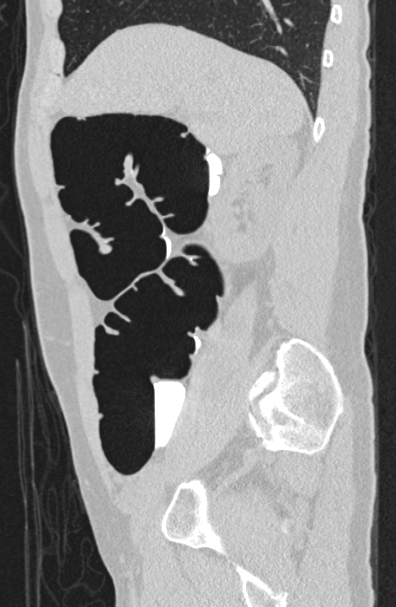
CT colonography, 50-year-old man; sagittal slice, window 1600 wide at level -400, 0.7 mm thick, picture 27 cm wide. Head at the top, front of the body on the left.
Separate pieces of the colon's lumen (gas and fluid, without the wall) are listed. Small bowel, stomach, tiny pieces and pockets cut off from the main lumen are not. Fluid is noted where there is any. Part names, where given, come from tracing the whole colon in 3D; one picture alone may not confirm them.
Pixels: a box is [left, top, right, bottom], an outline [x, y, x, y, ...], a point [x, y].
Position: supine (face up), as the fluid layers on the posterior side.
The plane lies 6 cm right of the midline. The open lumen of the colon shows in 2 places.
Stretch from the transverse colon to the ascending colon at outline [113, 113, 160, 116, 184, 125, 179, 136, 190, 133, 208, 148, 221, 171, 200, 225, 177, 233, 164, 220, 175, 214, 162, 214, 155, 206, 164, 197, 146, 194, 137, 180, 139, 164, 133, 168, 133, 155, 124, 156, 123, 176, 113, 183, 132, 191, 126, 207, 141, 200, 157, 217, 170, 253, 113, 297, 101, 299, 79, 272, 70, 234, 89, 234, 102, 255, 112, 251, 109, 243, 115, 239, 94, 228, 99, 221, 77, 221, 63, 208, 59, 191, 65, 185, 56, 182, 51, 133, 65, 117]: 4.8 cm wide, under 5% fluid, contrast-tagged, about 1020 HU, up to 13 mm deep, fluid at [203, 148, 221, 195] and [159, 231, 170, 256]. Stretch from the ascending colon to the cecum at outline [187, 246, 202, 248, 214, 261, 222, 293, 214, 296, 211, 323, 186, 332, 199, 346, 188, 354, 185, 375, 149, 376, 151, 383, 180, 384, 183, 402, 167, 441, 134, 473, 124, 474, 102, 447, 104, 415, 93, 384, 99, 373, 96, 328, 118, 335, 105, 323, 107, 314, 130, 322, 115, 302, 131, 288, 136, 292, 135, 283, 151, 274, 184, 296, 163, 268, 175, 257, 198, 266, 194, 260, 201, 256, 185, 253]: 4.8 cm wide, about 10% fluid, tagged (1270 HU), up to 24 mm deep, fluid at [193, 338, 199, 352] and [151, 383, 185, 448].